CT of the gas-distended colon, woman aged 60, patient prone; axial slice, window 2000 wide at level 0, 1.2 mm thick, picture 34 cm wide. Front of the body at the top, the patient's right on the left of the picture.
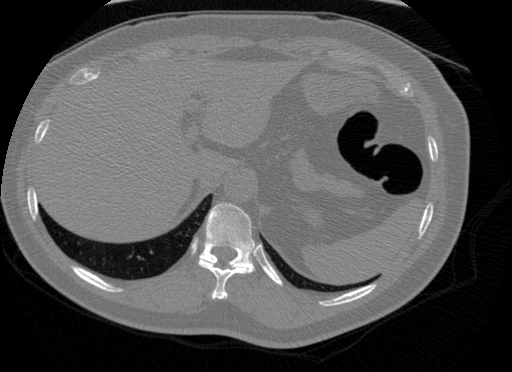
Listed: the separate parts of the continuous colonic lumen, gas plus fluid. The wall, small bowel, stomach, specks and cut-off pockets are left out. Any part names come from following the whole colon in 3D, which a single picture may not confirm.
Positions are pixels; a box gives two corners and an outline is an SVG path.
The slice lies about 17 cm above the iliac crests. One piece of colon lumen.
1. Left colic (splenic) flexure, on the patient's left: outline M360 112L369 113L376 120L373 137L365 139L362 145L365 149L376 145L372 150L373 156L386 145H399L417 157L421 176L416 188L404 193L389 192L383 185L389 179L387 175L378 179L369 177L344 158L339 148V132L349 118Z; 2.3 cm wide; gas-filled, no fluid.